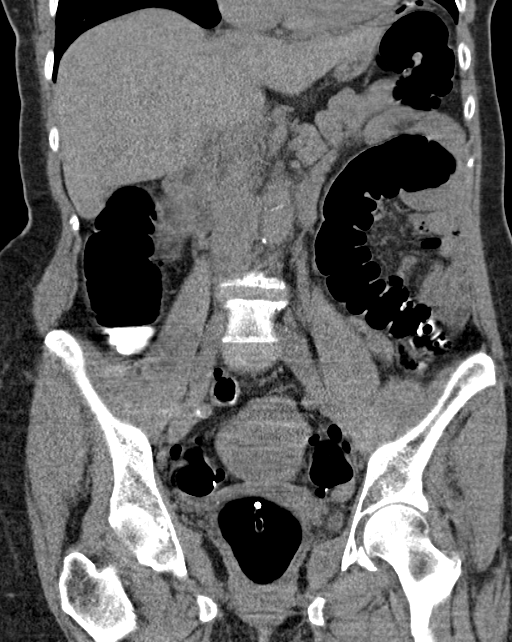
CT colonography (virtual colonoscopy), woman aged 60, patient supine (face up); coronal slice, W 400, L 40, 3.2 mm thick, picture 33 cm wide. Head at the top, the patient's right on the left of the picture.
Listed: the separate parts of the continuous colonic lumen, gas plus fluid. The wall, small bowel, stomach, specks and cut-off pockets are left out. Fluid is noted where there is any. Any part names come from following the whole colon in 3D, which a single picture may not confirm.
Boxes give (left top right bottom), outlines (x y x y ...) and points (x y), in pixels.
8 separate pieces of colon lumen.
| Part | Side | Place | Width | Content |
| --- | --- | --- | --- | --- |
| hepatic flexure running into the ascending colon | on the patient's right | (86 189 159 355) | 4.3 cm | about 15% fluid, tagged (940 HU), fluid at (107 322 153 355) |
| sigmoid colon | on the patient's right | outline (192 452 197 453 204 464 209 468 213 477 210 481 211 489 205 494 192 494 184 489 178 479 178 475 181 471 194 466 195 462 198 461 192 456) | 1.8 cm | gas |
| sigmoid colon | near the midline | (216 381 233 396) | 1.0 cm | gas |
| rectum | near the midline | outline (252 500 257 500 251 502 252 530 256 536 261 537 266 529 264 517 258 515 263 511 263 502 285 513 297 526 299 536 295 550 284 569 269 579 255 579 247 574 223 532 222 516 226 508) | 2.7 cm | gas |
| sigmoid colon | on the patient's left | (311 457 351 486) | 1.6 cm | gas |
| descending colon | on the patient's left | outline (404 136 421 136 450 157 446 179 417 189 400 185 395 194 378 198 365 189 361 195 374 204 371 221 365 229 350 225 365 237 352 248 364 247 369 254 359 265 378 267 366 281 367 286 382 282 377 298 405 291 403 304 428 312 423 320 416 315 412 331 398 334 394 319 376 326 367 318 368 306 356 313 348 300 336 298 328 284 333 274 323 273 317 263 316 244 327 197 342 172 364 152) | 3.1 cm | gas-filled; some tagged residue lies along the wall |
| sigmoid colon | on the patient's left | (329 426 340 439) | 0.6 cm | gas |
| left colic (splenic) flexure | on the patient's left | outline (416 12 437 17 445 30 444 45 452 55 449 89 444 94 428 91 426 106 417 105 406 96 407 84 413 79 414 71 423 64 425 51 412 51 408 56 411 63 399 70 393 68 381 51 387 32 403 17) | 2.4 cm | gas |